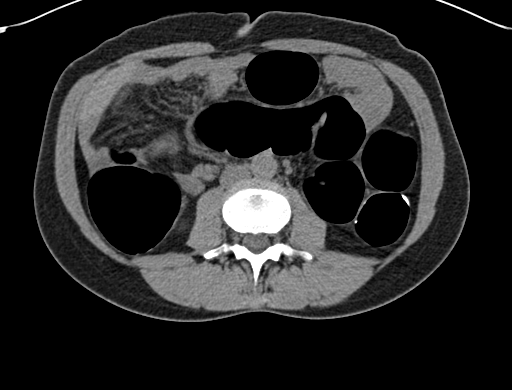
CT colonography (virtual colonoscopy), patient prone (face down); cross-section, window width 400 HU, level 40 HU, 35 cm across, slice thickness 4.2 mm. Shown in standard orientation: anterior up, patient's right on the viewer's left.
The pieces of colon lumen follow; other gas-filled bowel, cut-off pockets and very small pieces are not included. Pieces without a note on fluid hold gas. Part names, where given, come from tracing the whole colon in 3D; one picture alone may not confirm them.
Pixels: a box is [left, top, right, bottom], an outline [x, y, x, y, ...], a point [x, y].
The slice lies about 5 cm above the iliac crests. The open lumen of the colon shows in 6 places.
1. Ascending colon near the hepatic flexure, on the patient's right: [90, 167, 178, 252]; 5.2 cm wide.
2. Sigmoid colon, across the midline: [201, 97, 363, 157]; 3.3 cm wide.
3. Transverse colon, near the midline: [247, 52, 317, 103]; 3.5 cm wide.
4. Sigmoid colon, on the patient's left: [307, 163, 363, 221]; 2.7 cm wide.
5. Descending colon, on the patient's left: [358, 194, 407, 244]; 3.0 cm wide.
6. Transverse colon, on the patient's left: [364, 135, 413, 189]; 3.3 cm wide.